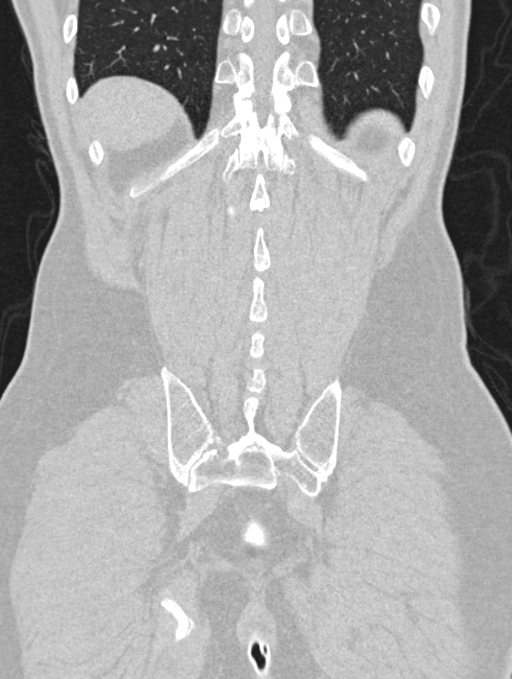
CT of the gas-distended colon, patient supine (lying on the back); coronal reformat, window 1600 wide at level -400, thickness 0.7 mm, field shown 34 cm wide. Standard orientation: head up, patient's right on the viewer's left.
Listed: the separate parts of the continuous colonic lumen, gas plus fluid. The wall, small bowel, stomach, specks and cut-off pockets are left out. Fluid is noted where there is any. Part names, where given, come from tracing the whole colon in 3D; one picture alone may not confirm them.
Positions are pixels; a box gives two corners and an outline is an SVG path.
One piece of colon lumen.
Rectum, near the midline, at x1=245 y1=523 x2=264 y2=545: 1.1 cm wide, filled with fluid, contrast-tagged, about 730 HU.